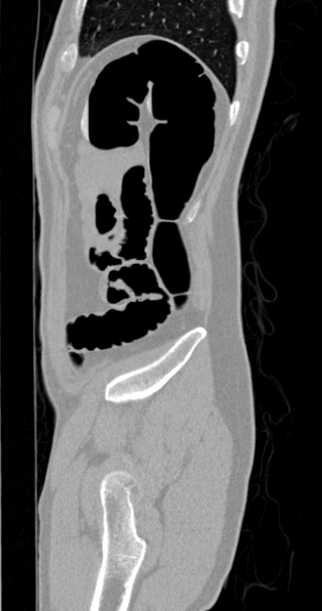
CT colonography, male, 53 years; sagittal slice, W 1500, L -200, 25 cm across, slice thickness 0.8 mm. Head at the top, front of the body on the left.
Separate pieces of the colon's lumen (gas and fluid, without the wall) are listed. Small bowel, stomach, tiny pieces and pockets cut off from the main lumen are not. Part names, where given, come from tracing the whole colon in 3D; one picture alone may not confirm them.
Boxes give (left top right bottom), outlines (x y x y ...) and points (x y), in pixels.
Patient prone (face down): fluid settles along the front wall.
The plane lies 12 cm left of the midline. The open lumen of the colon shows in 3 places.
Stretch from the descending colon to the transverse colon at outline (156 40 172 44 192 57 202 69 197 77 205 75 214 93 211 153 198 171 190 196 173 219 159 216 152 186 150 136 158 124 168 122 153 114 154 83 150 79 146 82 147 91 140 102 125 97 138 110 137 120 125 121 137 129 133 143 99 147 81 127 90 93 107 64 131 53 137 55 142 45): 4.4 cm wide, a little fluid, tagged bright, near 290 HU, up to 6 mm deep, fluid at (81 106 88 136). Descending colon at (153 222 189 293): 2.5 cm wide, filled with gas. Descending colon at (174 296 185 305): 0.7 cm wide, gas-filled, no fluid.